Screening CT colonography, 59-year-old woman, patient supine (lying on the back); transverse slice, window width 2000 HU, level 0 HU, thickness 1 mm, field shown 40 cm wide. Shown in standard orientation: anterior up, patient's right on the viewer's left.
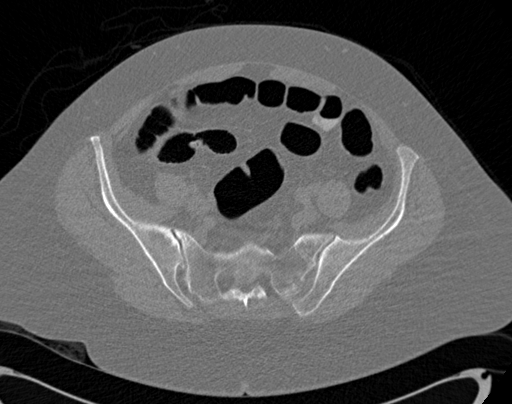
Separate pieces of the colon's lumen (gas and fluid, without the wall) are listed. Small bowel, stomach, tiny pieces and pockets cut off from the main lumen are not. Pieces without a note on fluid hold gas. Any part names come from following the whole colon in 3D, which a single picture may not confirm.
In pixels: boxes by their left, top, right and bottom edges, outlines as x,y pairs in turn, points as (x, y).
The slice lies about 6 cm below the iliac crests. The open lumen of the colon shows in 5 places.
Upper cecum or lowest ascending colon, on the patient's right, at outline (155,108,164,110,169,116,171,123,167,125,166,130,161,133,153,133,152,134,154,136,154,139,152,143,145,149,141,149,137,146,138,143,136,142,140,137,139,132): 1.6 cm wide. Sigmoid colon, near the midline, at outline (265,149,274,155,282,171,279,186,270,196,241,214,232,217,224,215,215,196,216,185,238,167,250,177,247,161): 3.1 cm wide. Sigmoid colon, on the patient's left, at (l=281, t=123, r=319, b=155): 2.1 cm wide. Sigmoid colon, on the patient's left, at (l=342, t=109, r=371, b=154): 2.2 cm wide. Junction of the sigmoid and descending colon, on the patient's left, at outline (374,166,378,167,381,173,381,179,378,187,375,188,371,185,367,185,364,190,359,191,355,187,355,183,358,176,362,173,365,173): 1.3 cm wide.